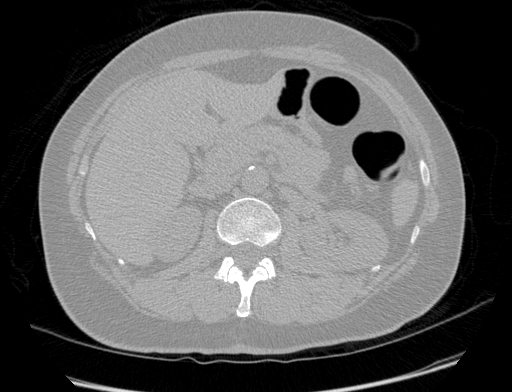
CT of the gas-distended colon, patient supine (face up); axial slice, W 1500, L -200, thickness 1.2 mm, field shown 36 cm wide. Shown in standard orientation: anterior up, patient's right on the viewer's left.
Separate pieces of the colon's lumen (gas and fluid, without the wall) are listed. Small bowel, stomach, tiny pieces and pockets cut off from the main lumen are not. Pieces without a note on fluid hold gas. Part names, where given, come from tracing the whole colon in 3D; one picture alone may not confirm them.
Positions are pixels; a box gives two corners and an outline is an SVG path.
Height: about 10 cm above the iliac crests. 2 separate pieces of colon lumen.
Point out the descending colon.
On the patient's left, x1=353 y1=132 x2=403 y2=178, 2.6 cm wide.
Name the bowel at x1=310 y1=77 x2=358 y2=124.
Transverse colon near the left colic (splenic) flexure, 3.0 cm wide.